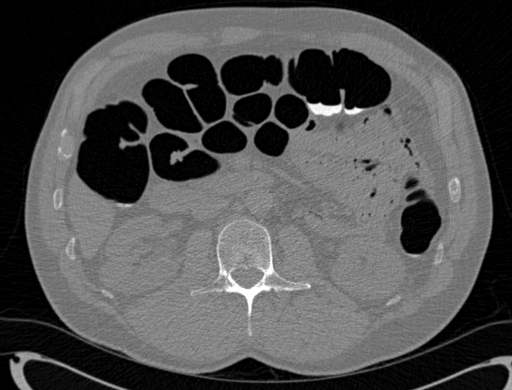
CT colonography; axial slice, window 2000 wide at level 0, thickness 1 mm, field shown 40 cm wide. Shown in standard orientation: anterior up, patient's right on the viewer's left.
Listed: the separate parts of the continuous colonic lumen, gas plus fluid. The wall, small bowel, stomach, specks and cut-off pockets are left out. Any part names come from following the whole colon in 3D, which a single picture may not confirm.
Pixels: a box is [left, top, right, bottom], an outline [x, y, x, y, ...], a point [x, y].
Position: supine, as the fluid layers on the posterior side.
The slice lies about 7 cm above the top of the iliac crests. 5 separate pieces of colon lumen.
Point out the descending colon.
On the patient's left, [401, 200, 440, 257], 2.8 cm wide, a little fluid, up to 4 mm deep, fluid at [410, 253, 420, 257]; on the patient's left, [407, 191, 423, 200], 0.4 cm wide, no fluid.
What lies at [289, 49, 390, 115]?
Transverse colon, 4.3 cm wide, about 10% fluid, tagged (910 HU), up to 11 mm deep, fluid at [308, 102, 365, 115].
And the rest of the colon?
Right colic (hepatic) flexure running into the ascending colon, on the patient's right, [77, 102, 148, 207], 3.9 cm wide, a little fluid, tagged (290 HU), up to 5 mm deep, fluid at [117, 201, 132, 207].
Sigmoid colon, near the midline, [221, 55, 281, 94], 2.9 cm wide, no fluid.